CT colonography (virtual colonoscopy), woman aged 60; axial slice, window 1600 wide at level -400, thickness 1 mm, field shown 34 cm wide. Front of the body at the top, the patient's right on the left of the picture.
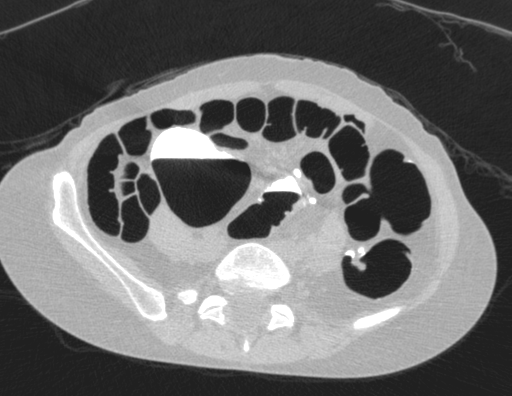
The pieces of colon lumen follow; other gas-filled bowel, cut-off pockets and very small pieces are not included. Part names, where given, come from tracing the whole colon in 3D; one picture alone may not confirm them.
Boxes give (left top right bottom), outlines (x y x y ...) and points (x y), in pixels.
The fluid lies against the anterior wall of the bowel, so the patient is prone.
Level: about 2 cm below the iliac crests. Colon lumen: 5 pieces.
1. Loop of colon, on the patient's right: (151 127 250 226); 5.0 cm wide; fluid fills about 30%, tagged (1590 HU), up to 25 mm deep, fluid at (151 127 235 164).
2. Loop of colon, near the midline: outline (295 169 300 192 296 194 296 200 291 203 290 209 282 212 283 216 278 223 272 223 264 236 231 236 229 225 252 205 261 205 265 201 263 196 265 190 273 182 283 179); 2.0 cm wide; fluid fills about 20%, tagged (1460 HU), up to 17 mm deep, fluid at (265 169 300 194).
3. Loop of colon, on the patient's left: (343 184 367 202); 0.9 cm wide; gas only.
4. Loop of colon, on the patient's left: (343 240 410 297); 2.8 cm wide; gas, with bright residue at its wall.
5. Loop of colon, on the patient's left: outline (387 150 402 155 402 162 414 165 420 173 429 198 428 215 416 229 407 233 397 232 381 216 374 235 356 239 349 231 345 211 370 197 371 168 375 158); 3.6 cm wide; gas only.